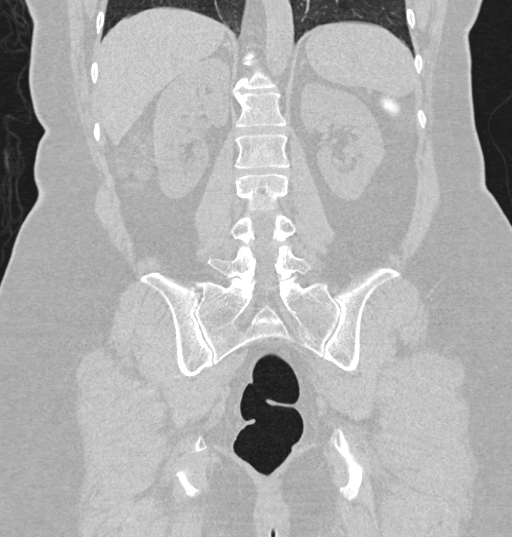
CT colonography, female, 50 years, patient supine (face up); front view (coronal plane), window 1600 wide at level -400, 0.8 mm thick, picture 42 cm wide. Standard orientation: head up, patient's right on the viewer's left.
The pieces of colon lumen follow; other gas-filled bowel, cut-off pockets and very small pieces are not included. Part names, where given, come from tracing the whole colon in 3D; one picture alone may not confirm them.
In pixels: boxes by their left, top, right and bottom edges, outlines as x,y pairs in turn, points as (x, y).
One piece of colon lumen.
1. Rectum near the sigmoid colon, near the midline: (l=234, t=355, r=302, b=474); 3.9 cm wide; gas-filled, no fluid.